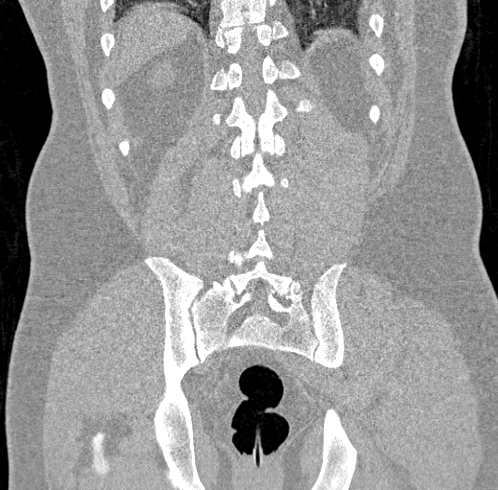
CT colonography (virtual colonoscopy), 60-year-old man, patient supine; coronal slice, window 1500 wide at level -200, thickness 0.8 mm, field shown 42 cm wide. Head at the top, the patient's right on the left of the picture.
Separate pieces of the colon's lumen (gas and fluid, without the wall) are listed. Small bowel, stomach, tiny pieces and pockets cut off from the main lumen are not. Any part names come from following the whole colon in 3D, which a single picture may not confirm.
Boxes give (left top right bottom), outlines (x y x y ...) and points (x y), in pixels.
The open lumen of the colon shows in one place.
1. Rectum, near the midline: (232 365 288 454); 2.9 cm wide; gas-filled; some tagged residue lies along the wall.